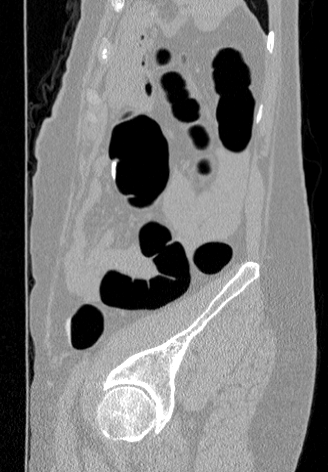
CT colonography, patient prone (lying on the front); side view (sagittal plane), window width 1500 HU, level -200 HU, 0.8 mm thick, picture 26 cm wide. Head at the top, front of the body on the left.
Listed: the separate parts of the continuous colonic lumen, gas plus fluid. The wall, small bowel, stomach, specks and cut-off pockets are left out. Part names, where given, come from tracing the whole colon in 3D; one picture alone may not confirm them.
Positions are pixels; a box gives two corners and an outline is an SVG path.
The plane lies 9 cm left of the midline. The open lumen of the colon shows in 7 places.
1. Sigmoid colon: x1=66 y1=305 x2=102 y2=348; 2.6 cm wide; 10% of it is fluid, contrast-tagged, about 300 HU, up to 5 mm deep, fluid at x1=66 y1=318 x2=71 y2=342.
2. Transverse colon: x1=109 y1=115 x2=168 y2=207; 3.9 cm wide; under 5% fluid, tagged bright, near 790 HU, up to 5 mm deep, fluid at x1=111 y1=162 x2=117 y2=177.
3. Left colic (splenic) flexure: x1=157 y1=50 x2=169 y2=64; 0.9 cm wide; gas-filled, no fluid.
4. Transverse colon near the left colic (splenic) flexure: outline M168 73H175L181 78L184 85L183 88L187 92V97L189 99H194L197 103L198 117L196 119L192 121H183L174 115L172 103L167 95L168 91L164 88L161 80L163 76Z; 1.8 cm wide; gas only.
5. Transverse colon: x1=190 y1=126 x2=207 y2=147; 1.1 cm wide; gas only.
6. Sigmoid-descending junction: x1=194 y1=243 x2=231 y2=273; 2.3 cm wide; filled with gas.
7. Descending colon near the left colic (splenic) flexure: x1=213 y1=48 x2=254 y2=151; 2.8 cm wide; filled with gas.